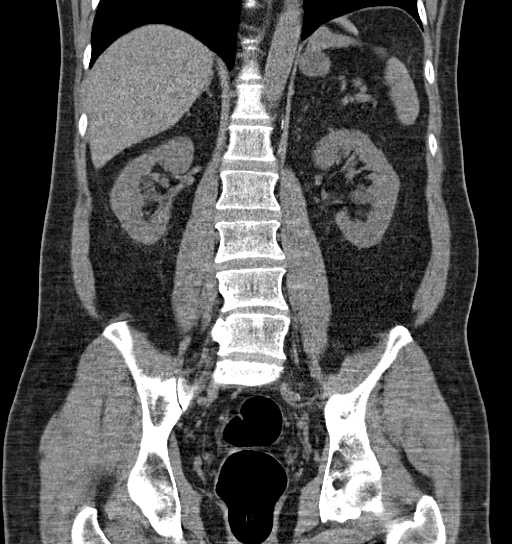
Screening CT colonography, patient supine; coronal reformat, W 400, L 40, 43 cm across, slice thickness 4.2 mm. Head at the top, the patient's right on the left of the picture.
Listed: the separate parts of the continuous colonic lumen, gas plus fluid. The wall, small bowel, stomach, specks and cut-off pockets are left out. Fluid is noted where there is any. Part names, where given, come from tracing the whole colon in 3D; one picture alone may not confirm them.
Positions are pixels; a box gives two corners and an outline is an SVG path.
The open lumen of the colon shows in 2 places.
Rectum, near the midline, at x1=217 y1=452 x2=285 y2=543: 5.0 cm wide. Upper rectum or lowest sigmoid colon, near the midline, at x1=226 y1=398 x2=280 y2=445: 3.0 cm wide.